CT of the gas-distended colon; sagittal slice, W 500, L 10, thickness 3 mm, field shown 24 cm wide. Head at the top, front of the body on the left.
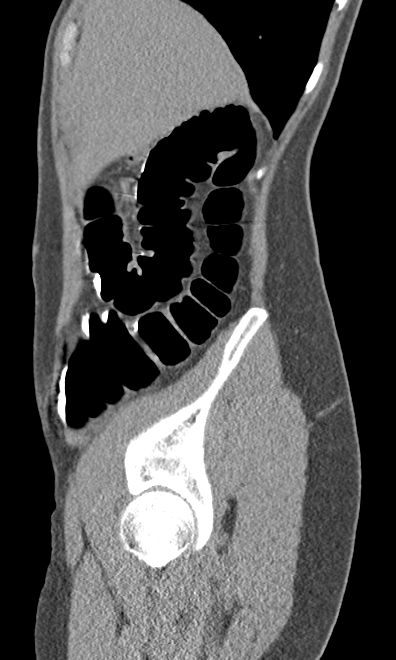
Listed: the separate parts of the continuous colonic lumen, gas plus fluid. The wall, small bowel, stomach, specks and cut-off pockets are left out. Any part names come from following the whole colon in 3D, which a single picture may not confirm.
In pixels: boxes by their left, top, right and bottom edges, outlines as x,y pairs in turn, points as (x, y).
Patient prone (lying on the front): fluid settles along the anterior wall.
The plane lies 9 cm right of the midline. The open lumen of the colon shows in 9 places.
| Part | Place | Width | Content |
| --- | --- | --- | --- |
| cecum | outline (111,313,156,373,145,384,132,388,112,370,121,390,118,396,111,401,99,396,102,406,72,423,59,409,63,370,70,366,84,343,92,342,91,334,83,328,83,319,95,317,103,327) | 2.7 cm | about 5% fluid, tagged bright, near 920 HU, up to 6 mm deep, fluid at (l=83, t=318, r=90, b=332) and (l=59, t=367, r=68, b=417) |
| transverse colon running into the right colic (hepatic) flexure | outline (231,105,246,113,254,155,235,183,216,184,214,177,220,165,243,151,242,144,206,159,203,179,183,177,192,189,176,199,186,213,190,250,179,288,135,313,119,308,115,297,105,300,101,274,91,268,87,226,116,217,120,241,129,248,125,272,134,270,142,278,139,257,158,252,142,244,142,229,168,227,139,219,142,209,153,208,135,197,146,158,184,122) | 2.7 cm | gas-filled; some tagged residue lies along the wall |
| transverse colon | (l=86, t=190, r=111, b=217) | 1.3 cm | no fluid |
| cecum near the ascending colon | outline (151,314,160,314,182,339,188,350,184,357,175,362,165,362,149,344,140,332,139,323,142,318) | 1.7 cm | gas-filled, no fluid |
| cecum-ascending junction | outline (186,298,191,299,216,321,209,327,207,336,199,342,194,341,189,336,179,324,171,310,173,305,176,303,181,305) | 1.7 cm | gas-filled, no fluid |
| ascending colon near the cecum | outline (198,279,206,283,213,290,223,295,227,299,228,308,226,312,222,314,216,313,210,306,203,302,192,292,193,282,197,281) | 1.1 cm | gas only |
| ascending colon near the right colic (hepatic) flexure | (l=203, t=189, r=241, b=221) | 1.9 cm | gas only |
| ascending colon | (l=203, t=255, r=235, b=290) | 1.6 cm | filled with gas |
| ascending colon | (l=208, t=226, r=240, b=253) | 1.5 cm | filled with gas |